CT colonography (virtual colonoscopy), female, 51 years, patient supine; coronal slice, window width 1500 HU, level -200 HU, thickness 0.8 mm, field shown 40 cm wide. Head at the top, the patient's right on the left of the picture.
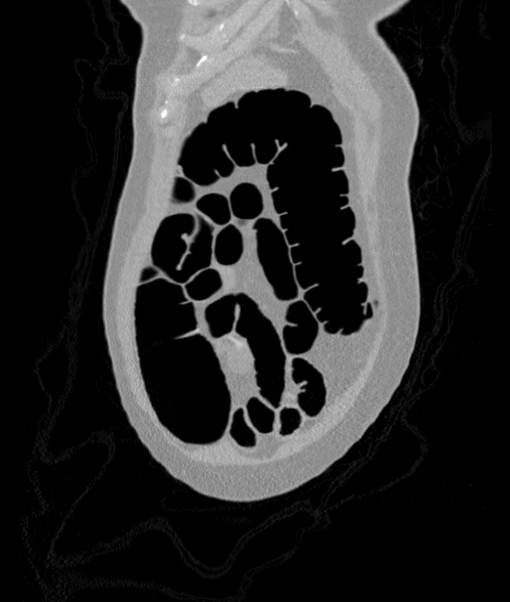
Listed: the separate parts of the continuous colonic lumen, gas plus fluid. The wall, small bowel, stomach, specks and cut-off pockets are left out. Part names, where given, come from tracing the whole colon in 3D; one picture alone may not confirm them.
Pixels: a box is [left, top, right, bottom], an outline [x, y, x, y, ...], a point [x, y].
Colon lumen: 4 pieces.
| Part | Side | Place | Width | Content |
| --- | --- | --- | --- | --- |
| colon | on the patient's right | [135, 278, 229, 442] | 5.9 cm | no fluid |
| colon | on the patient's right | [142, 268, 155, 280] | 0.7 cm | gas only |
| colon | on the patient's right | [174, 178, 192, 201] | 1.4 cm | gas-filled, no fluid |
| colon | across the midline | outline [277, 89, 305, 94, 309, 108, 322, 106, 340, 134, 333, 145, 340, 147, 343, 161, 330, 171, 343, 172, 347, 191, 339, 196, 347, 202, 339, 209, 349, 208, 354, 219, 352, 233, 340, 243, 353, 241, 359, 248, 356, 265, 362, 272, 356, 283, 366, 287, 360, 305, 364, 315, 368, 304, 371, 309, 347, 334, 343, 327, 327, 331, 329, 320, 317, 316, 322, 308, 313, 310, 305, 299, 319, 284, 300, 285, 296, 266, 302, 262, 294, 262, 291, 253, 300, 243, 289, 243, 288, 228, 281, 224, 288, 212, 274, 205, 272, 192, 279, 187, 270, 186, 268, 167, 288, 143, 275, 138, 274, 155, 261, 163, 252, 141, 254, 162, 239, 165, 223, 142, 232, 169, 224, 176, 214, 168, 217, 177, 207, 184, 188, 177, 179, 163, 186, 140, 213, 111, 230, 102, 238, 109, 245, 94] | 4.6 cm | no fluid |